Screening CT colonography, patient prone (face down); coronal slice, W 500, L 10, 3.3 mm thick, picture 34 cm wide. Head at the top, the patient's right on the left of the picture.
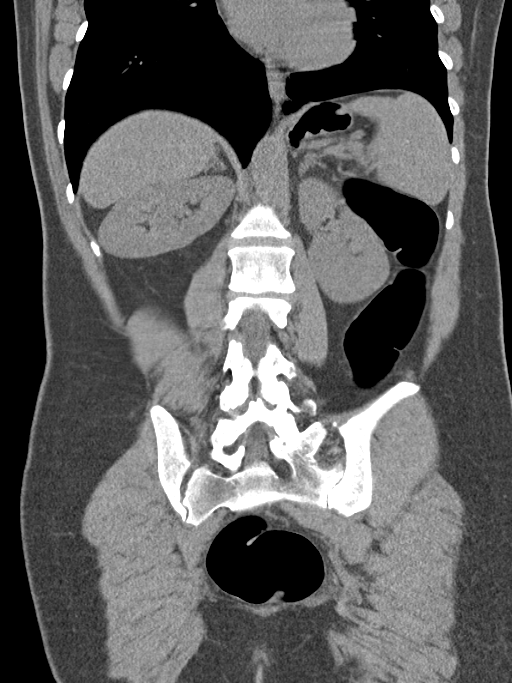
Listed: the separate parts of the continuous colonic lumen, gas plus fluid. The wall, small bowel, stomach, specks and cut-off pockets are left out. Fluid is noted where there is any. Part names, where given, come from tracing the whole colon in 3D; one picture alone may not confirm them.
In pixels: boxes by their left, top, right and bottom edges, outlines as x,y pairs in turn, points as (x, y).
Colon lumen: 3 pieces.
1. Rectum near the sigmoid colon, near the midline: (l=207, t=519, r=322, b=602); 3.7 cm wide.
2. Descending colon, on the patient's left: outline (409,271,420,274,422,291,413,329,400,348,391,346,396,355,384,372,372,380,361,380,347,354,347,333,375,298); 3.3 cm wide.
3. Descending colon, on the patient's left: outline (354,181,419,201,434,214,435,240,421,264,405,263,399,257,404,248,389,248,369,220,354,209,347,193,348,186); 3.3 cm wide.